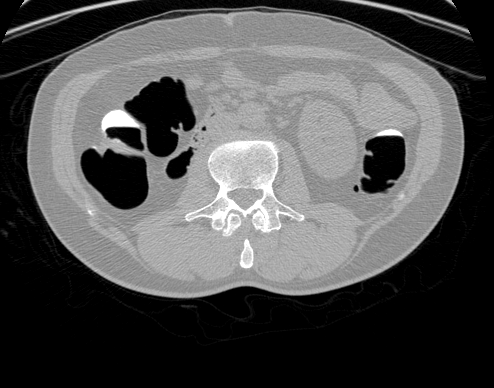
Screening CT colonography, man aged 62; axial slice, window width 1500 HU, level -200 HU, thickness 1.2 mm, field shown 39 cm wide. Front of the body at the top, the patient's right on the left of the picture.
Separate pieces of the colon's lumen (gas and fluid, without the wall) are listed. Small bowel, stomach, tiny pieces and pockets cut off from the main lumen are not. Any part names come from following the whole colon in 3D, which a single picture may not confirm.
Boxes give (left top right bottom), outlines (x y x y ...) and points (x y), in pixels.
Patient prone (lying on the front): fluid settles along the anterior wall.
Level: about 5 cm above the iliac crests. 4 separate pieces of colon lumen.
Colon, on the patient's right, at (81 149 147 208): 3.7 cm wide, filled with gas. Colon, on the patient's right, at outline (117 109 125 112 136 123 136 128 139 130 139 140 142 144 141 149 130 145 117 136 112 137 108 134 105 127 105 117 109 112): 2.1 cm wide, 50% of it is fluid, tagged bright, near 1020 HU, up to 16 mm deep, fluid at (105 109 137 129). Colon, on the patient's right, at outline (164 77 182 83 194 123 186 130 181 121 178 127 171 126 169 130 177 135 176 145 170 153 161 156 149 150 145 123 134 116 125 104 149 84 159 83): 3.6 cm wide, gas only. Colon, on the patient's left, at (362 129 404 192): 2.5 cm wide, 10% of it is fluid, contrast-tagged, about 900 HU, up to 7 mm deep, fluid at (374 129 401 137).